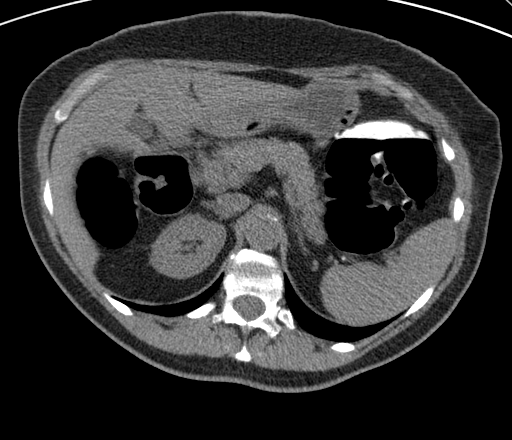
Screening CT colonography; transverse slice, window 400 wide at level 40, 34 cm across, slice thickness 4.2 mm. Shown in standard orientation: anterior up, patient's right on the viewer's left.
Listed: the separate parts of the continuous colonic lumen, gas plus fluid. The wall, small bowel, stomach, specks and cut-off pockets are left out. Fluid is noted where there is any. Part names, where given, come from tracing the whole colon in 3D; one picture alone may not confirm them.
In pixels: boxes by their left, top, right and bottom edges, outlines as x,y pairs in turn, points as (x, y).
The fluid lies against the anterior wall of the bowel, so the patient is prone.
Level: about 13 cm above the iliac crests. 2 separate pieces of colon lumen.
Hepatic flexure, on the patient's right, at (l=79, t=162, r=135, b=244): 3.1 cm wide. Descending colon running into the splenic flexure, on the patient's left, at outline (388,120,404,122,427,135,433,156,434,186,422,197,409,194,397,172,389,168,382,139,378,148,367,155,371,167,364,179,365,189,359,197,364,200,360,204,370,211,382,208,387,214,397,208,402,217,392,223,392,237,386,245,369,251,341,248,331,236,327,216,333,202,348,197,329,192,328,181,340,179,328,169,329,154,337,142,336,136,348,127): 3.1 cm wide, 15% of it is fluid, tagged (290 HU), up to 15 mm deep, fluid at (l=336, t=120, r=429, b=141).